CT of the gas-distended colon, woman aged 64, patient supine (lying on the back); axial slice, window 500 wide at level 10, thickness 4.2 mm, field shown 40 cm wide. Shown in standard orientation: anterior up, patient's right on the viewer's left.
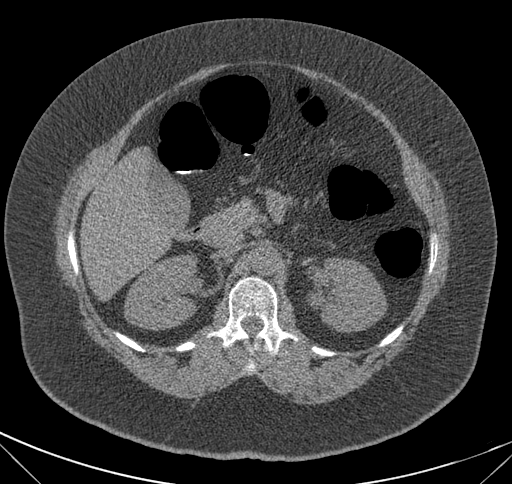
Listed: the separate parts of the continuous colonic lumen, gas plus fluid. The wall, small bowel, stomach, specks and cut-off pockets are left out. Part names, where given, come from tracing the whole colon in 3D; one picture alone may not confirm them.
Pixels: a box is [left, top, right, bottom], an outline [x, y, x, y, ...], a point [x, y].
The slice lies about 12 cm above the top of the iliac crests. The open lumen of the colon shows in 5 places.
1. Colon, on the patient's right: [159, 103, 215, 173]; 3.7 cm wide; a little fluid, contrast-tagged, about 200 HU, up to 4 mm deep, fluid at [177, 169, 192, 173].
2. Colon, near the midline: [202, 77, 267, 142]; 4.3 cm wide; no fluid.
3. Colon, on the patient's left: [306, 100, 320, 120]; 1.0 cm wide; gas only.
4. Colon, on the patient's left: [329, 167, 389, 218]; 2.6 cm wide; no fluid.
5. Colon, on the patient's left: [376, 230, 421, 275]; 3.0 cm wide; gas only.